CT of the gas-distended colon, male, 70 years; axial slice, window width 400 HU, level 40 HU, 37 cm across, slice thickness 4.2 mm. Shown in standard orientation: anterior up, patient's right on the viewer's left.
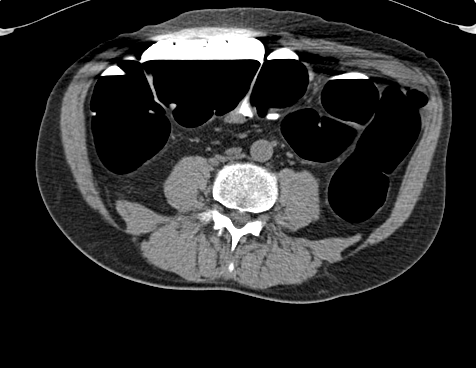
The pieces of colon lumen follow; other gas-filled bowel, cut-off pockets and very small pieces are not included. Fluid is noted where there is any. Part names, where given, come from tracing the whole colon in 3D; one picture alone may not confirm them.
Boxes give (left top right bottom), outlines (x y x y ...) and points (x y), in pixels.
The fluid lies against the front wall of the bowel, so the patient is prone (lying on the front).
Height: about 1 cm above the iliac crests. Colon lumen: 4 pieces.
1. Colonic loop, across the midline: outline (226 37 254 38 266 54 288 49 305 69 307 81 302 94 283 106 267 105 260 114 252 95 264 65 262 60 232 108 217 113 213 107 204 121 188 126 174 115 177 102 164 103 159 98 153 69 139 61 152 101 162 109 145 110 149 115 164 117 169 130 159 149 131 169 116 171 109 167 98 151 93 128 98 110 92 109 92 99 101 74 117 66 123 76 129 76 120 63 131 62 132 58 135 62 158 41); 5.5 cm wide; about 20% fluid, tagged (850 HU), up to 21 mm deep, fluid at (136 37 297 63) and (101 66 122 76).
2. Colonic loop, on the patient's left: (283 110 350 160); 2.5 cm wide.
3. Colonic loop, on the patient's left: (322 73 377 120); 3.6 cm wide; fluid fills about 10%, tagged (840 HU), up to 5 mm deep, fluid at (334 73 367 79).
4. Colonic loop, on the patient's left: outline (391 90 397 91 414 109 418 130 394 166 389 171 379 170 386 178 381 204 370 197 373 211 363 219 348 219 330 202 331 181 357 151 377 116 381 100); 3.5 cm wide.